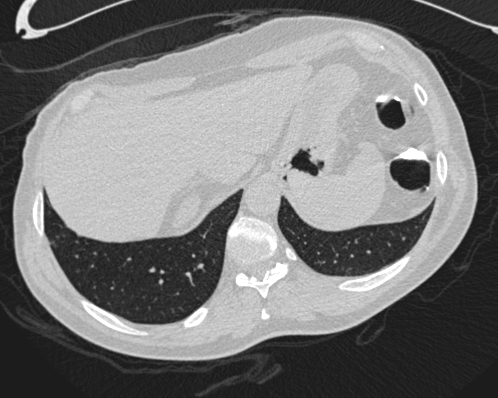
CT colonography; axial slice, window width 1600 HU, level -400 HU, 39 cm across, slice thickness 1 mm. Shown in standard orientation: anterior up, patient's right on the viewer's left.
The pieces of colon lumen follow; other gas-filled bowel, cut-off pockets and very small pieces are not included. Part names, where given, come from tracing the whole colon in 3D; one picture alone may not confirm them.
Positions are pixels; a box gives two corners and an outline is an SVG path.
The fluid lies against the anterior wall of the bowel, so the patient is prone (face down).
The slice lies about 15 cm above the iliac crests. The open lumen of the colon shows in 2 places.
1. Transverse colon near the left colic (splenic) flexure, on the patient's left: x1=377 y1=96 x2=404 y2=128; 1.8 cm wide; fluid fills about 15%, tagged (640 HU), up to 6 mm deep, fluid at x1=377 y1=96 x2=399 y2=103.
2. Descending colon near the left colic (splenic) flexure, on the patient's left: x1=390 y1=148 x2=429 y2=189; 2.8 cm wide; about 25% fluid, contrast-tagged, about 1760 HU, up to 12 mm deep, fluid at x1=396 y1=148 x2=427 y2=162.